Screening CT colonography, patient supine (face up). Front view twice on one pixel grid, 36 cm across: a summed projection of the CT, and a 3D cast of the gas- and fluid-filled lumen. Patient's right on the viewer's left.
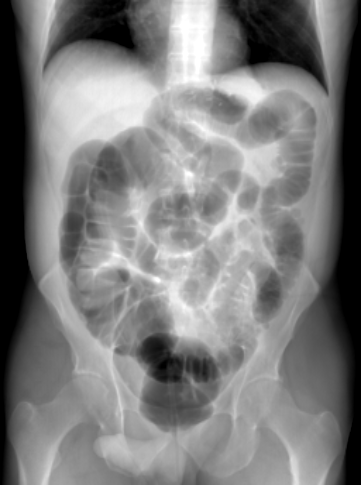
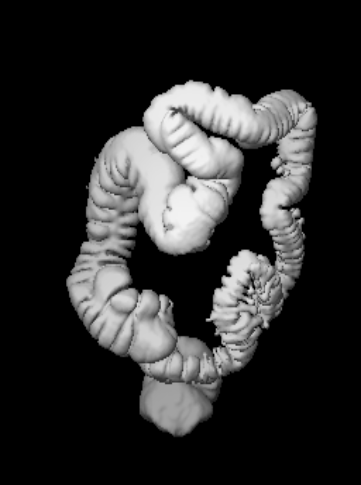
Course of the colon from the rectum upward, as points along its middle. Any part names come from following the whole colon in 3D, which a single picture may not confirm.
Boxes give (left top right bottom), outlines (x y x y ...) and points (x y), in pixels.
Rectum: (171 426) -> (156 405) -> (170 379) -> (188 379).
Upper rectum or lowest sigmoid colon: (188 379) -> (204 368) -> (178 348).
Sigmoid colon: (178 348) -> (153 351) -> (166 370) -> (169 368) -> (204 374) -> (233 363) -> (242 338) -> (228 311) -> (238 273) -> (266 274) -> (269 302) -> (267 310).
Junction of the sigmoid and descending colon: (267 310) -> (270 295) -> (289 263) -> (289 249).
Descending colon: (289 249) -> (282 226) -> (279 195) -> (296 178) -> (294 142) -> (300 124).
Splenic flexure: (300 124) -> (280 108) -> (268 122).
Transverse colon: (268 122) -> (246 128) -> (212 108) -> (176 100) -> (165 131) -> (198 151) -> (227 163) -> (213 191) -> (198 212) -> (178 242) -> (165 218) -> (163 180) -> (155 164).
Right colic (hepatic) flexure: (155 164) -> (130 160) -> (116 178).
Ascending colon: (116 178) -> (108 214) -> (103 250) -> (98 285) -> (97 292).
Cecum-ascending junction: (97 292) -> (106 309).
Cecum: (106 309) -> (139 323).
The colon measures 169 cm along its middle. It holds 1,940 mL of gas and 90 mL of fluid. The largest share of the fluid, 80 mL, is in the ascending colon. The lumen is widest in the transverse colon (4.3 cm). The splenic flexure is 14 cm and the hepatic flexure 9 cm above the iliac crests.